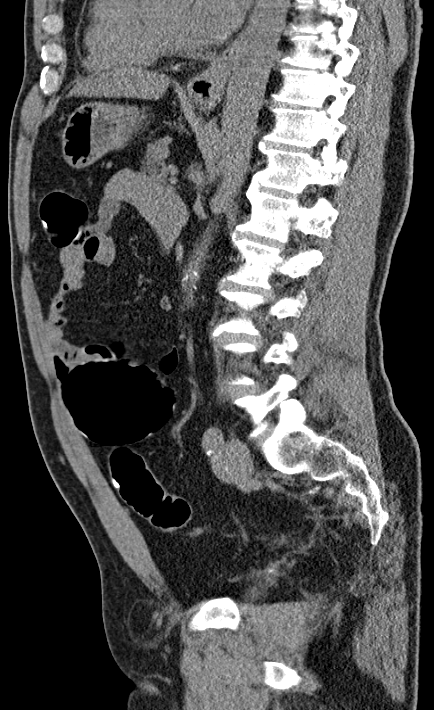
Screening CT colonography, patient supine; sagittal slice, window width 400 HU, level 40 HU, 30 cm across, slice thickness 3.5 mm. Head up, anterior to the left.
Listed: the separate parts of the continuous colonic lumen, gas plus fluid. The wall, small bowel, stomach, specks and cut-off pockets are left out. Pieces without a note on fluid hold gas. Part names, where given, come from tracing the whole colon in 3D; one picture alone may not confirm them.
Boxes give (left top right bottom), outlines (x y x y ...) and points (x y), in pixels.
The plane lies 2 cm left of the midline. Colon lumen: 5 pieces.
Colon at outline (53 193 60 193 72 200 79 201 85 208 85 216 76 223 74 235 62 245 57 244 55 240 66 238 66 234 62 231 51 229 41 214 44 200): 2.4 cm wide. Colon at (64 364 171 444): 5.5 cm wide, gas-filled; some tagged residue lies along the wall. Colon at outline (117 451 125 451 138 456 143 464 143 469 149 473 154 484 160 489 161 496 148 514 135 508 135 505 128 502 121 493 120 482 113 475 112 456): 2.3 cm wide. Colon at (152 497 169 524): 0.7 cm wide. Colon at (171 501 188 524): 1.1 cm wide.